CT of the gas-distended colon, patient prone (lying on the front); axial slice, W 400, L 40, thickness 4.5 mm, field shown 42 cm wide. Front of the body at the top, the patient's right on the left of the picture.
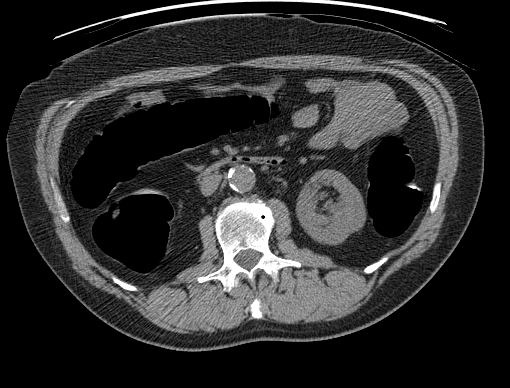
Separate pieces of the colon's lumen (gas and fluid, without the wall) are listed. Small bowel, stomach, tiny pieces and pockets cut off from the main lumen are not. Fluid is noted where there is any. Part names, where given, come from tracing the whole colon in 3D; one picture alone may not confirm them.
In pixels: boxes by their left, top, right and bottom edges, outlines as x,y pairs in turn, points as (x, y).
The slice lies about 8 cm above the top of the iliac crests. 4 separate pieces of colon lumen.
| Part | Side | Place | Width |
| --- | --- | --- | --- |
| transverse colon | on the patient's right | outline (242,97,247,98,250,106,249,124,233,130,227,112,227,131,220,128,217,135,205,141,138,163,130,177,115,181,95,205,84,205,76,198,73,181,78,178,73,173,79,161,95,138,103,137,105,129,119,120,163,105,172,107,198,100,219,99,225,107,227,99) | 3.9 cm |
| ascending colon | on the patient's right | outline (136,196,159,196,171,208,170,218,160,217,168,227,165,243,145,257,144,260,151,265,146,271,135,269,104,250,93,231,97,220,106,214,112,226,121,218,124,201) | 4.0 cm |
| transverse colon | near the midline | (l=253, t=98, r=268, b=121) | 1.1 cm |
| descending colon | on the patient's left | (l=369, t=140, r=416, b=235) | 3.2 cm |